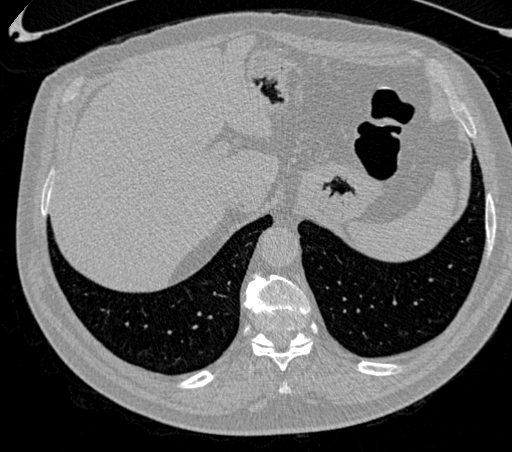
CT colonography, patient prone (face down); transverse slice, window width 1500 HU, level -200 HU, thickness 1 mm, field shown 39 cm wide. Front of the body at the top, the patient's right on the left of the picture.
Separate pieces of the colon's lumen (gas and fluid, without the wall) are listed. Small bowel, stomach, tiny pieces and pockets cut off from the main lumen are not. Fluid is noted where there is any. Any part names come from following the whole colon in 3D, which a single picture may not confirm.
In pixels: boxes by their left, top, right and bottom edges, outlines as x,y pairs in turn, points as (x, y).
Level: about 16 cm above the top of the iliac crests. The open lumen of the colon shows in 2 places.
1. Colon, on the patient's left: (l=355, t=122, r=400, b=179); 3.0 cm wide.
2. Colon, on the patient's left: (l=372, t=90, r=413, b=123); 2.0 cm wide.